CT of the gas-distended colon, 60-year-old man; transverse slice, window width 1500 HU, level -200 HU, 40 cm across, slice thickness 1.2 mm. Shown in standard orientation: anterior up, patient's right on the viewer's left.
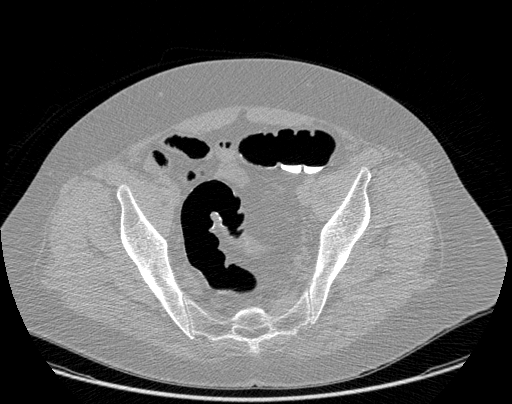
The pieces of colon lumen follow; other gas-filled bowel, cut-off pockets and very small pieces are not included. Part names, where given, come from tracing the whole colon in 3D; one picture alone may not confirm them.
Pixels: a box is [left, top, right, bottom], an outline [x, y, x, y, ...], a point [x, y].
The fluid lies against the back wall of the bowel, so the patient is supine (lying on the back).
The slice lies about 9 cm below the top of the iliac crests. 2 separate pieces of colon lumen.
Sigmoid colon near the rectum, on the patient's right, at outline [212, 180, 226, 185, 239, 199, 236, 213, 243, 217, 235, 229, 240, 233, 234, 234, 223, 223, 219, 212, 212, 210, 208, 215, 212, 224, 207, 230, 217, 238, 216, 248, 224, 255, 223, 266, 227, 269, 233, 264, 252, 275, 255, 282, 250, 289, 213, 287, 188, 258, 181, 223, 182, 207, 197, 186]: 2.5 cm wide, gas, with bright residue at its wall. Sigmoid colon, on the patient's left, at [239, 129, 334, 172]: 2.8 cm wide, 10% of it is fluid, tagged bright, near 1590 HU, up to 9 mm deep, fluid at [278, 162, 322, 172].
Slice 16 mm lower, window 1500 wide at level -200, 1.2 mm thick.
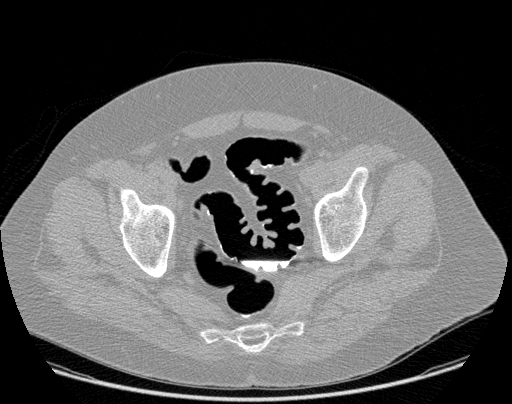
2 separate pieces of colon lumen.
Sigmoid colon, near the midline, at outline [245, 138, 285, 140, 300, 149, 296, 159, 284, 156, 282, 163, 264, 167, 256, 157, 244, 167, 264, 177, 262, 186, 276, 184, 277, 196, 287, 191, 293, 199, 280, 210, 296, 212, 298, 221, 286, 228, 298, 228, 302, 243, 288, 243, 295, 253, 275, 270, 255, 269, 230, 256, 208, 206, 201, 201, 195, 206, 206, 194, 229, 195, 242, 214, 238, 223, 246, 222, 240, 233, 252, 231, 249, 244, 254, 247, 260, 236, 263, 249, 275, 247, 268, 237, 278, 233, 265, 228, 272, 218, 257, 215, 268, 206, 257, 204, 249, 184, 227, 165, 227, 150]: 2.0 cm wide, about 5% fluid, tagged (1510 HU), up to 10 mm deep, fluid at [242, 258, 289, 270]. Rectum near the sigmoid colon, near the midline, at outline [204, 251, 215, 254, 214, 260, 223, 266, 235, 267, 253, 275, 255, 283, 266, 281, 271, 284, 273, 293, 270, 299, 263, 307, 250, 312, 248, 316, 241, 315, 240, 311, 230, 306, 227, 298, 235, 286, 212, 284, 200, 274, 196, 256]: 2.4 cm wide, under 5% fluid, tagged (450 HU), up to 4 mm deep, fluid at [241, 313, 249, 317].
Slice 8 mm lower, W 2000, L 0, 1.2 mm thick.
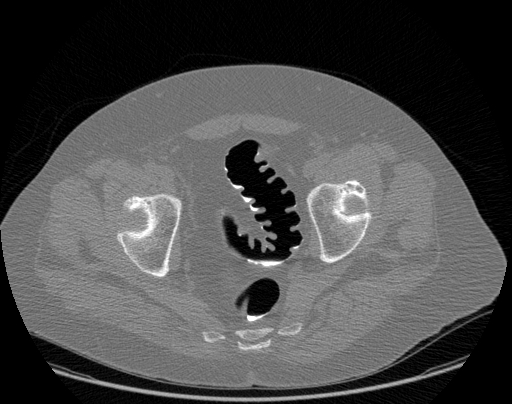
The open lumen of the colon shows in 2 places.
Sigmoid colon, near the midline, at outline [248, 140, 257, 143, 253, 161, 266, 163, 258, 171, 274, 172, 265, 181, 280, 178, 286, 185, 280, 193, 292, 193, 294, 204, 283, 210, 299, 218, 288, 229, 299, 233, 299, 243, 276, 265, 249, 262, 226, 232, 228, 219, 239, 237, 247, 237, 251, 250, 255, 239, 261, 253, 276, 249, 266, 238, 274, 241, 277, 234, 264, 228, 272, 221, 255, 217, 266, 208, 256, 205, 252, 210, 256, 199, 246, 202, 245, 187, 228, 176, 226, 156]: 2.3 cm wide, about 5% fluid, tagged (680 HU), up to 7 mm deep, fluid at [242, 194, 252, 202] and [248, 258, 283, 266]. Rectum, near the midline, at [245, 279, 278, 320]: 2.2 cm wide, fluid fills about 10%, tagged (1060 HU), up to 6 mm deep, fluid at [246, 313, 264, 320].